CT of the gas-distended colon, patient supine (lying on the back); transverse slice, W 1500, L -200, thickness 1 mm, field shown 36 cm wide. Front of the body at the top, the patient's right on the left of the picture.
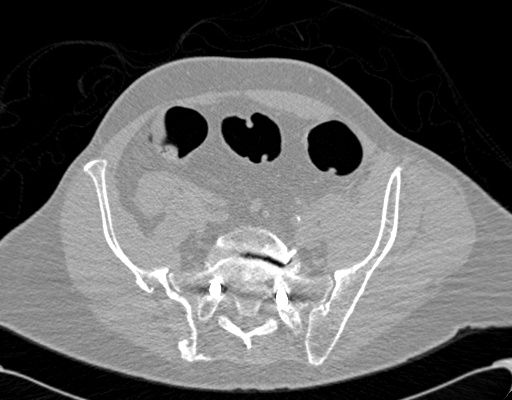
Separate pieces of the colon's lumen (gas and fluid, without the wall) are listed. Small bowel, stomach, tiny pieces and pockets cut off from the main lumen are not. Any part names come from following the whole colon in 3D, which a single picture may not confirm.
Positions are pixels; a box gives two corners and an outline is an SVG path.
Level: about 7 cm below the top of the iliac crests. 3 separate pieces of colon lumen.
Sigmoid colon, on the patient's right, at x1=165 y1=107 x2=207 y2=157: 2.8 cm wide, gas-filled, no fluid. Sigmoid colon, near the midline, at x1=222 y1=113 x2=280 y2=162: 2.2 cm wide, gas-filled, no fluid. Sigmoid colon near the descending colon, on the patient's left, at x1=308 y1=121 x2=361 y2=174: 3.2 cm wide, filled with gas.